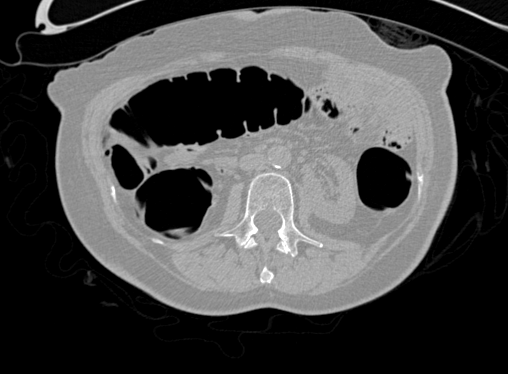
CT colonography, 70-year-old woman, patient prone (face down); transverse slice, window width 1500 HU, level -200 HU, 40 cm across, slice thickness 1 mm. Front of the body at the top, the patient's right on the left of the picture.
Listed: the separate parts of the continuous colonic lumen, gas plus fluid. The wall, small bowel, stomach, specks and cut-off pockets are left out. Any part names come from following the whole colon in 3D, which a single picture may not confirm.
Boxes give (left top right bottom), outlines (x y x y ...) and points (x y), in pixels.
Level: about 6 cm above the iliac crests. 4 separate pieces of colon lumen.
Transverse colon, on the patient's right, at (110 66 302 147): 5.0 cm wide, gas only. Transverse colon, on the patient's right, at (112 145 142 188): 1.9 cm wide, gas only. Ascending colon, on the patient's right, at (136 168 211 231): 4.5 cm wide, gas-filled, no fluid. Descending colon, on the patient's left, at (357 148 410 209): 3.7 cm wide, filled with gas.